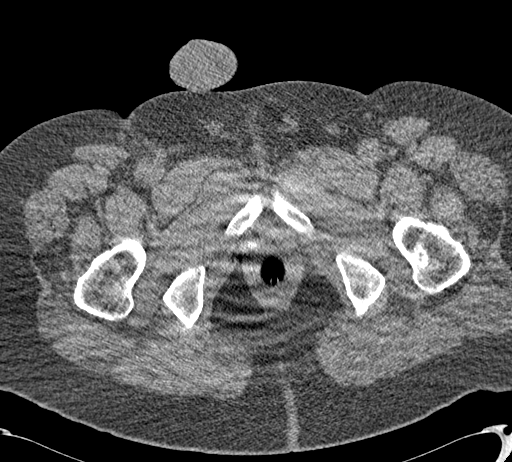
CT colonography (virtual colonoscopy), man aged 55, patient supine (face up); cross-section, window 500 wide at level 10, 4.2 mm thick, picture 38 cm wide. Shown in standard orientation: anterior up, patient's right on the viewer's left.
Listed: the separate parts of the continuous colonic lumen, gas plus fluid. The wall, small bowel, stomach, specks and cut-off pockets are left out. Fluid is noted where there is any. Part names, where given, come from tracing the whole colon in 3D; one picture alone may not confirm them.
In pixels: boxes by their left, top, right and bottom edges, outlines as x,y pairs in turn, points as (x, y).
The slice lies about 18 cm below the top of the iliac crests. Colon lumen: one piece.
Rectum, near the midline, at (l=263, t=261, r=281, b=279): 0.6 cm wide.